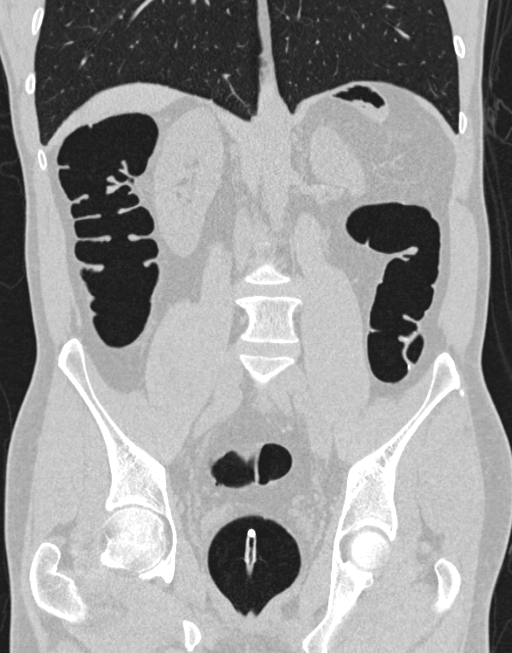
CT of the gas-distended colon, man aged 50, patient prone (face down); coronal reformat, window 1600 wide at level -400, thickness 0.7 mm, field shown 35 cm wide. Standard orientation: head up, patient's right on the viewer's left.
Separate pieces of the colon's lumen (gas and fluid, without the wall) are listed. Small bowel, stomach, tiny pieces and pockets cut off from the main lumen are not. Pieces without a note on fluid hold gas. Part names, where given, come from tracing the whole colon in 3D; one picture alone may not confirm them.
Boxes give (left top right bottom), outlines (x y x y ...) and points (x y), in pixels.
Colon lumen: 6 pieces.
| Part | Side | Place | Width | Content |
| --- | --- | --- | --- | --- |
| stretch from the hepatic flexure to the cecum | on the patient's right | outline (126 114 150 117 157 135 144 170 132 175 121 159 117 170 127 178 107 176 112 184 104 192 126 185 138 201 116 213 142 207 150 215 149 233 131 232 126 238 155 242 156 255 142 265 156 264 157 276 140 333 118 347 98 333 91 308 95 296 82 276 84 269 99 273 105 266 80 260 75 252 79 241 112 238 78 237 76 221 102 215 74 217 72 205 90 197 85 192 68 197 59 171 70 166 59 164 58 156 77 129) | 3.9 cm | gas |
| rectum | near the midline | (208 517 299 613) (less an island that is not lumen, at outline (251 527 256 531 256 547 258 558 254 564 252 575 250 578 246 575 245 564 241 558 243 556 244 551 246 531 248 528)) | 2.9 cm | gas-filled; some tagged residue lies along the wall |
| sigmoid colon | near the midline | (212 452 253 486) | 1.9 cm | gas |
| sigmoid colon | near the midline | (258 444 290 483) | 2.1 cm | gas |
| descending colon near the sigmoid colon | on the patient's left | outline (383 204 426 209 439 233 437 273 430 284 429 306 418 320 405 313 401 315 416 328 397 336 403 344 400 354 406 372 394 382 378 378 371 368 368 336 379 331 370 323 371 311 388 263 394 259 407 262 410 257 404 255 415 255 419 248 411 245 395 252 378 251 369 245 368 238 364 242 353 238 346 225 356 209) | 3.4 cm | gas |
| sigmoid-descending junction | on the patient's left | (407 336 422 362) | 0.9 cm | gas |